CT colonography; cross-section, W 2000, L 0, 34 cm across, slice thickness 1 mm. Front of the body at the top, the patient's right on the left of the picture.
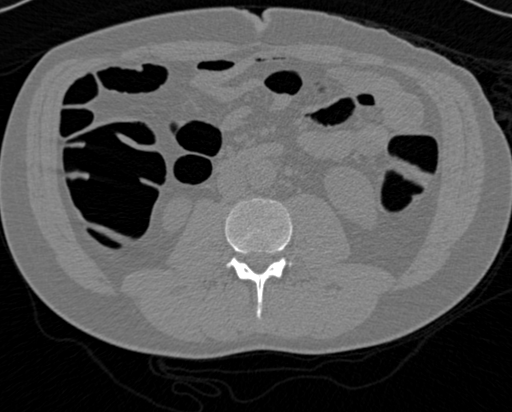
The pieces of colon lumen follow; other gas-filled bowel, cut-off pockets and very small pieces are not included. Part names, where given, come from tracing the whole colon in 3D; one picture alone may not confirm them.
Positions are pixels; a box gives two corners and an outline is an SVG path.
Patient prone (lying on the front): fluid settles along the front wall.
Level: about 4 cm above the iliac crests. The open lumen of the colon shows in 4 places.
1. Cecum near the ascending colon, on the patient's right: x1=63 y1=118 x2=165 y2=237; 4.0 cm wide; a little fluid, up to 3 mm deep, fluid at x1=123 y1=118 x2=135 y2=122.
2. Ascending colon near the cecum, on the patient's right: x1=88 y1=229 x2=119 y2=247; 0.5 cm wide; gas only.
3. Descending colon, on the patient's left: outline M390 172L401 176L404 181L410 182L411 184L421 188L420 192L412 193L409 201L397 210H390L382 202V189L386 176Z; 1.9 cm wide; filled with gas.
4. Descending colon, on the patient's left: x1=388 y1=125 x2=436 y2=172; 2.3 cm wide; fluid fills about 20%, not tagged, about 30 HU, up to 8 mm deep, fluid at x1=393 y1=125 x2=430 y2=136.